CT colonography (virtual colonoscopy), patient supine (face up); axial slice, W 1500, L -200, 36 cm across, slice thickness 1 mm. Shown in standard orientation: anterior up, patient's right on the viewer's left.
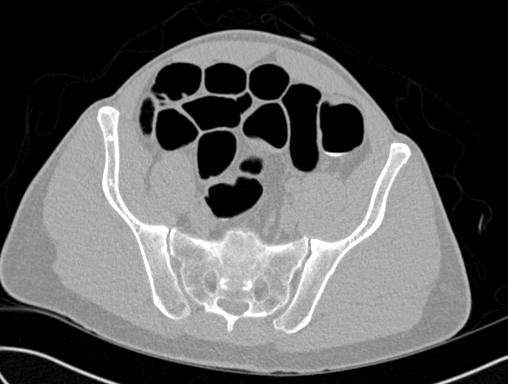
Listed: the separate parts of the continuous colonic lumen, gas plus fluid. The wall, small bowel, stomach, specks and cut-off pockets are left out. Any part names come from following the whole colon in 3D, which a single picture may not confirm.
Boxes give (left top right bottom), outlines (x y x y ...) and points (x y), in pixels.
The slice lies about 7 cm below the iliac crests. Colon lumen: 4 pieces.
1. Sigmoid colon, near the midline: (206 178 261 216); 2.2 cm wide; no fluid.
2. Sigmoid colon, near the midline: (241 161 261 172); 0.8 cm wide; filled with gas.
3. Sigmoid colon, near the midline: (243 103 286 147); 2.4 cm wide; filled with gas.
4. Sigmoid colon, on the patient's left: (320 103 362 156); 2.9 cm wide; fluid fills about 5%, tagged bright, near 400 HU, up to 4 mm deep, fluid at (326 151 346 156).